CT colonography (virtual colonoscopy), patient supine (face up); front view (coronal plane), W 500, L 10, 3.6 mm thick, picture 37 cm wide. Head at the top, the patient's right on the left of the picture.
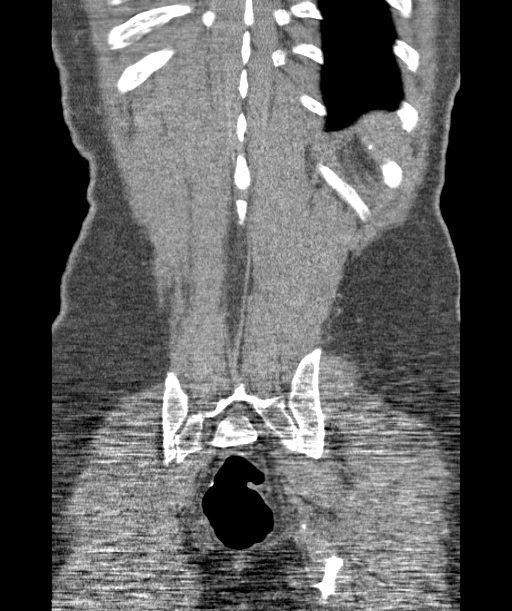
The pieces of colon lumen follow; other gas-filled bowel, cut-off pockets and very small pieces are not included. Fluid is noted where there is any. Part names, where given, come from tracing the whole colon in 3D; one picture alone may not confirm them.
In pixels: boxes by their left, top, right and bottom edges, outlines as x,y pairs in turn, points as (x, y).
The open lumen of the colon shows in one place.
1. Rectum, near the midline: outline (229,459,242,459,262,475,257,479,261,480,259,482,249,479,243,485,258,495,259,502,270,512,266,514,271,515,271,528,262,538,247,541,249,544,239,548,224,543,219,537,205,512,204,506,208,505,203,504,205,496,218,481,216,476); 3.7 cm wide; gas-filled; some tagged residue lies along the wall.